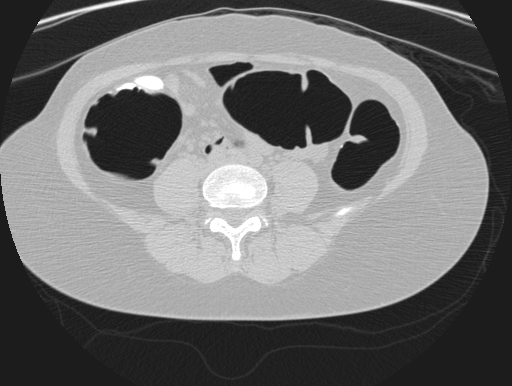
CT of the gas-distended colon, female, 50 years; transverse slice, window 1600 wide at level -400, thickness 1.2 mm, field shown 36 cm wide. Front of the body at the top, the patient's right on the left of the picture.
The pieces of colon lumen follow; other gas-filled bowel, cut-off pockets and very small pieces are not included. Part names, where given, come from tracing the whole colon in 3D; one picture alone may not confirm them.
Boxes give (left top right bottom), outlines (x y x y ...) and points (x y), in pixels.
Patient prone: fluid settles along the front wall.
Height: at the iliac crests. The open lumen of the colon shows in 3 places.
1. Cecum, on the patient's right: (84 74 181 178); 5.2 cm wide; about 10% fluid, tagged bright, near 760 HU, fluid at (115 74 172 97).
2. Transverse colon, on the patient's left: (224 70 350 148); 4.5 cm wide; no fluid.
3. Descending colon, on the patient's left: outline (371 100 379 102 387 110 398 129 398 143 394 153 365 182 354 188 345 188 334 180 332 170 346 142 360 144 368 140 360 133 351 134 350 128 356 109 361 103); 2.8 cm wide; no fluid.